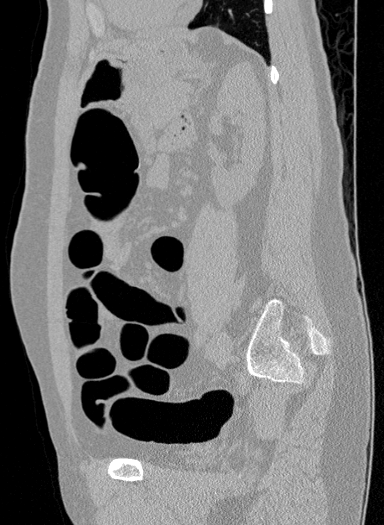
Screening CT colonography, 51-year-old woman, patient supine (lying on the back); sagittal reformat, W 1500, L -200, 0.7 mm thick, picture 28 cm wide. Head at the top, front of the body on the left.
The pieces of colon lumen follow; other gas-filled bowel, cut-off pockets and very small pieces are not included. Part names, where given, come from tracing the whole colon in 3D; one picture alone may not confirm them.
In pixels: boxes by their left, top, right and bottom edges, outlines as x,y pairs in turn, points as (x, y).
The plane lies 4 cm left of the midline. Colon lumen: 2 pieces.
| Part | Place | Width | Content |
| --- | --- | --- | --- |
| transverse colon | (l=71, t=109, r=138, b=219) | 4.0 cm | gas only |
| sigmoid colon | (l=110, t=391, r=233, b=443) | 3.0 cm | gas only |